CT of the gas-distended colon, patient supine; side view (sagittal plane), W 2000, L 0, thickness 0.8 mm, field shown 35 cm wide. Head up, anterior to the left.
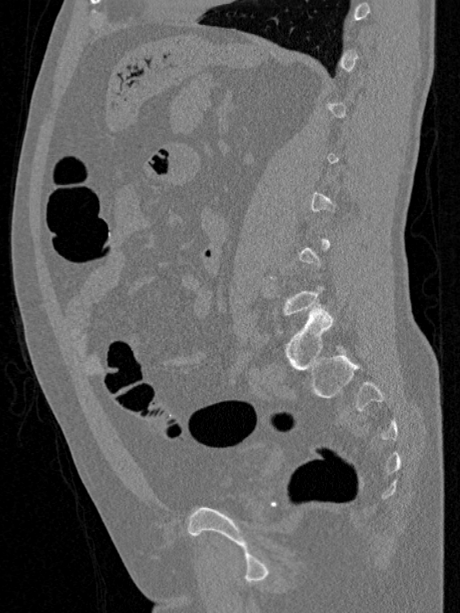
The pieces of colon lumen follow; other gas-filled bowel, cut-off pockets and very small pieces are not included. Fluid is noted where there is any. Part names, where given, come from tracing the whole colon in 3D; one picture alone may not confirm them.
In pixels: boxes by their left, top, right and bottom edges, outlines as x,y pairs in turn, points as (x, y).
The plane lies 4 cm left of the midline. Colon lumen: 8 pieces.
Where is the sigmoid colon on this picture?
Outline (116,341,126,344,131,350,134,360,140,366,141,378,121,386,113,393,108,388,105,379,107,374,114,374,119,370,118,367,111,367,108,364,110,345), 1.8 cm wide; outline (143,383,145,385,150,386,153,391,153,395,147,404,147,412,145,414,142,414,142,412,144,411,142,409,129,409,128,407,124,406,122,402,120,403,117,398,118,396,126,394,134,387,142,385), 1.7 cm wide; (l=168, t=424, r=180, b=436), 0.8 cm wide; (l=189, t=400, r=255, b=447), 3.3 cm wide.
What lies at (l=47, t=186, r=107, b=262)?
Transverse colon, 3.8 cm wide.
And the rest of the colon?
Transverse colon, (l=54, t=158, r=85, b=184), 1.9 cm wide.
Upper rectum or lowest sigmoid colon, (l=273, t=413, r=292, b=430), 1.2 cm wide.
Rectum, (l=288, t=449, r=363, b=502), 3.2 cm wide, about 5% fluid, about 100 HU, up to 6 mm deep, fluid at (l=356, t=474, r=363, b=494).